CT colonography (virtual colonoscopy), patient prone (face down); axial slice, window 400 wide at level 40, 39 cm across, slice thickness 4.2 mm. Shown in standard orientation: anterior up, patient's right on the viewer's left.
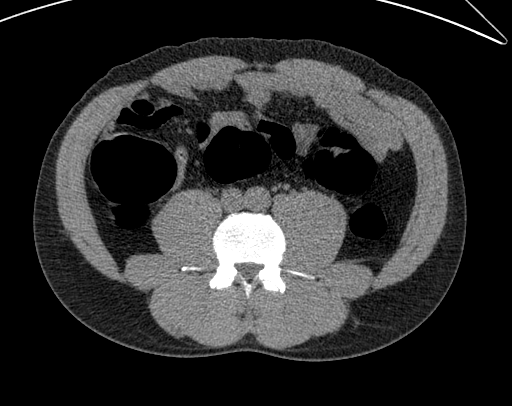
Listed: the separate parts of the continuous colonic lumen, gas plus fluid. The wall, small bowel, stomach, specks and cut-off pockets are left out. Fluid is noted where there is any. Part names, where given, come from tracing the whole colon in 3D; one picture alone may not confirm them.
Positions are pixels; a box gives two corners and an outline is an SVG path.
Height: about 2 cm above the iliac crests. The open lumen of the colon shows in 6 places.
| Part | Side | Place | Width |
| --- | --- | --- | --- |
| cecum | on the patient's right | x1=92 y1=136 x2=174 y2=200 | 4.7 cm |
| cecum near the ascending colon | on the patient's right | x1=119 y1=207 x2=142 y2=223 | 1.1 cm |
| sigmoid colon | near the midline | x1=205 y1=128 x2=267 y2=181 | 2.6 cm |
| sigmoid colon | on the patient's left | x1=315 y1=150 x2=374 y2=192 | 2.8 cm |
| sigmoid colon | on the patient's left | x1=334 y1=137 x2=356 y2=146 | 0.7 cm |
| descending colon | on the patient's left | x1=351 y1=210 x2=384 y2=237 | 1.9 cm |